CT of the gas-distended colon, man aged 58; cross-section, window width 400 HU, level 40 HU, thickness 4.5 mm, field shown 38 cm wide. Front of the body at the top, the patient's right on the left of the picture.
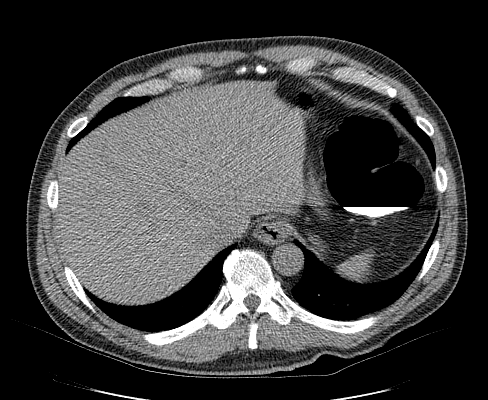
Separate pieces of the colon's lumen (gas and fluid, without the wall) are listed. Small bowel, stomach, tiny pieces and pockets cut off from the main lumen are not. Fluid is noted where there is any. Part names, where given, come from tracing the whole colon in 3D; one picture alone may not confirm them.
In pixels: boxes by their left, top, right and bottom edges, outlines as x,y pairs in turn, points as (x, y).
The fluid lies against the posterior wall of the bowel, so the patient is supine.
Height: about 21 cm above the top of the iliac crests. One piece of colon lumen.
Left colic (splenic) flexure running into the transverse colon, on the patient's left, at (l=324, t=119, r=422, b=215): 3.7 cm wide, fluid fills about 5%, tagged bright, near 990 HU, up to 9 mm deep, fluid at (l=345, t=204, r=408, b=215).